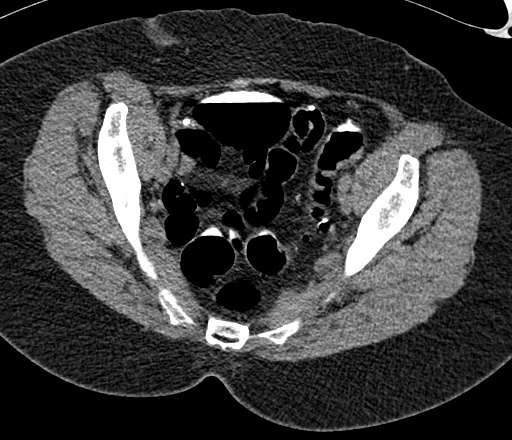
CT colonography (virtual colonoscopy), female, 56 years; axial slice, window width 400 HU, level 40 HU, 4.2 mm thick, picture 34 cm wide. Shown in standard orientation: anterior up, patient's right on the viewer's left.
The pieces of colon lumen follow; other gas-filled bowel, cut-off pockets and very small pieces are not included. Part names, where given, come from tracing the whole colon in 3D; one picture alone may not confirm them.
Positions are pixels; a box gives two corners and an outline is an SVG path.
Position: prone (lying on the front), as the fluid layers on the anterior side.
Level: about 9 cm below the iliac crests. 5 separate pieces of colon lumen.
| Part | Side | Place | Width | Content |
| --- | --- | --- | --- | --- |
| sigmoid colon near the rectum | on the patient's right | outline M211 228L220 232L233 257L231 264L225 270L212 271L208 281L204 283L193 280L185 272L183 254L191 244L202 237L205 231Z | 2.5 cm | 10% of it is fluid, contrast-tagged, about 450 HU, up to 8 mm deep, fluid at x1=202 y1=228 x2=222 y2=239 |
| cecum | near the midline | x1=196 y1=92 x2=288 y2=145 | 3.5 cm | 20% of it is fluid, contrast-tagged, about 740 HU, up to 9 mm deep, fluid at x1=202 y1=92 x2=282 y2=105 |
| upper rectum or lowest sigmoid colon | near the midline | x1=220 y1=288 x2=252 y2=305 | 1.2 cm | gas-filled, no fluid |
| sigmoid colon | near the midline | x1=248 y1=232 x2=281 y2=272 | 1.9 cm | almost all gas |
| sigmoid colon | on the patient's left | outline M345 124H350L357 130L356 134L358 140L356 147L352 149L348 155L338 157L333 163V168L321 165L320 163L325 154L326 146L331 142L332 136L336 133V130Z | 1.7 cm | 15% of it is fluid, tagged (500 HU), up to 7 mm deep, fluid at x1=336 y1=124 x2=357 y2=133 |